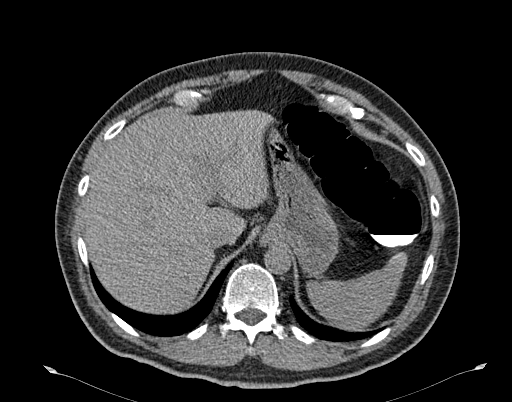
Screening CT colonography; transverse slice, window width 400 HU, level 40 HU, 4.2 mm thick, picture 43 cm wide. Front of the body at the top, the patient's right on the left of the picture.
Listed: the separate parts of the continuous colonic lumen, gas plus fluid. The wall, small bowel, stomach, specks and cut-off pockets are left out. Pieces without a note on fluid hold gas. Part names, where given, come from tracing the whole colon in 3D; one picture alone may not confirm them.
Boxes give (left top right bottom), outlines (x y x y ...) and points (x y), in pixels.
Patient supine (lying on the back): fluid settles along the back wall.
The slice lies about 20 cm above the top of the iliac crests. 2 separate pieces of colon lumen.
Left colic (splenic) flexure running into the transverse colon, on the patient's left, at outline (293 108 324 114 342 125 347 132 345 140 353 137 368 148 371 158 362 167 364 171 374 162 382 166 388 176 382 182 392 185 392 190 371 213 353 216 325 192 322 182 329 175 319 175 311 163 317 154 305 154 290 134 288 126 299 113 287 120 286 113): 3.7 cm wide. Left colic (splenic) flexure, on the patient's left, at (370 191 419 245): 3.3 cm wide, 20% of it is fluid, contrast-tagged, about 920 HU, up to 12 mm deep, fluid at (372 232 416 245).